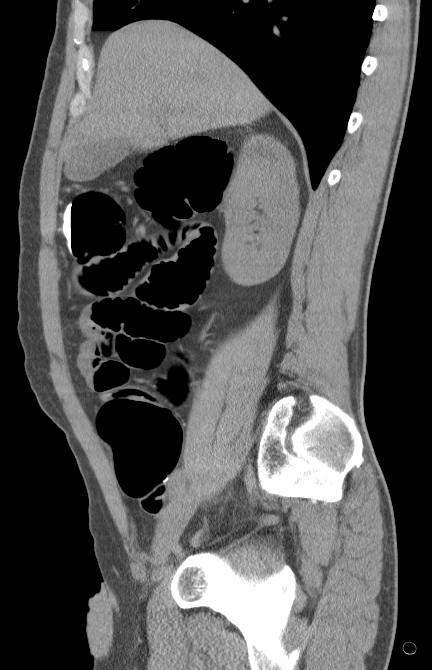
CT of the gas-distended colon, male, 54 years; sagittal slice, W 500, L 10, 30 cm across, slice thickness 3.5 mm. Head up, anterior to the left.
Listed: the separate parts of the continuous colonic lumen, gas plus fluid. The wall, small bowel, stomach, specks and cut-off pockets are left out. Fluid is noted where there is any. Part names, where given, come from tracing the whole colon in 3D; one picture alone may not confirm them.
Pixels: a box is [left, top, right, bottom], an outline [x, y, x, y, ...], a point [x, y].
Position: prone (face down), as the fluid layers on the front side.
The plane lies 6 cm right of the midline. The open lumen of the colon shows in 3 places.
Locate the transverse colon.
[63, 194, 124, 254], 3.3 cm wide, fluid fills about 10%, contrast-tagged, about 1000 HU, up to 8 mm deep, fluid at [63, 203, 73, 250]; transverse colon running into the hepatic flexure, [135, 137, 230, 220], 4.0 cm wide.
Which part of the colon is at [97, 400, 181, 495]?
Cecum, 4.8 cm wide.